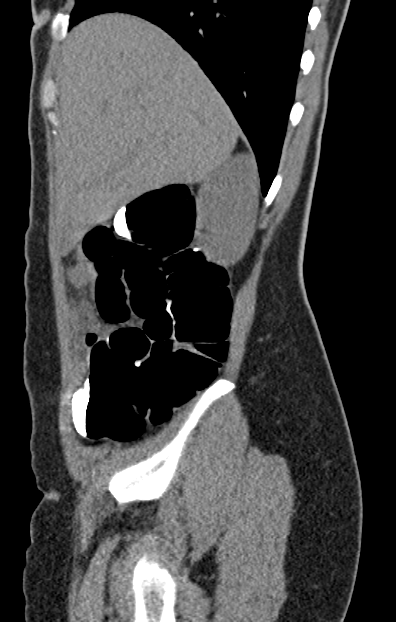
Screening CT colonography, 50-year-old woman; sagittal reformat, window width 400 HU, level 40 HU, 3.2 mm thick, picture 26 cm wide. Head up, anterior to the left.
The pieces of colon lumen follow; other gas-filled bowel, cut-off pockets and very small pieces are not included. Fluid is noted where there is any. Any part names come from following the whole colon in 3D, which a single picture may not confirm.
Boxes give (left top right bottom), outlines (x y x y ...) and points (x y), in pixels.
Position: prone (lying on the front), as the fluid layers on the anterior side.
The plane lies 7 cm right of the midline. Colon lumen: 4 pieces.
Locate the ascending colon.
(166 251 230 340), 3.4 cm wide, gas-filled; some tagged residue lies along the wall; (197 343 225 359), 0.8 cm wide.
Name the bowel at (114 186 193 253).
Hepatic flexure, 3.3 cm wide, fluid fills about 5%, tagged (1970 HU), up to 9 mm deep, fluid at (114 208 127 227) and (119 233 133 238).
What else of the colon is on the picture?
Cecum near the ascending colon, outline (123 329 140 330 148 343 144 353 132 361 135 368 141 368 152 357 154 344 170 341 170 354 183 351 212 361 215 373 203 387 193 387 192 395 184 401 170 405 169 415 158 422 151 419 150 405 143 413 136 402 127 398 126 404 142 423 136 435 83 435 75 424 73 397 92 374 92 352 97 344 103 343 108 352 112 351 111 337), 3.4 cm wide, about 5% fluid, tagged (1470 HU), up to 12 mm deep, fluid at (73 378 90 435).